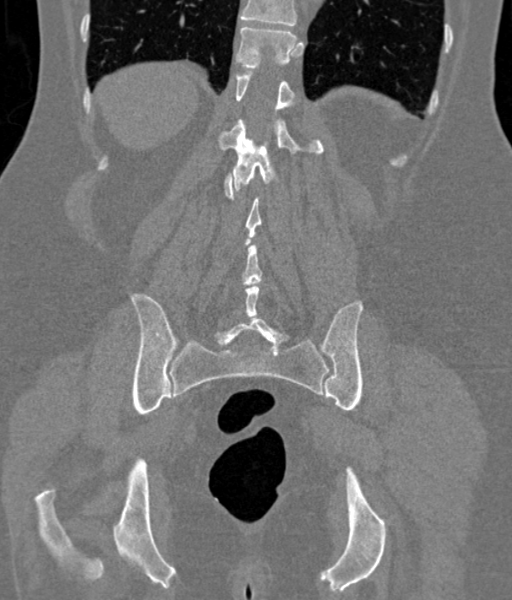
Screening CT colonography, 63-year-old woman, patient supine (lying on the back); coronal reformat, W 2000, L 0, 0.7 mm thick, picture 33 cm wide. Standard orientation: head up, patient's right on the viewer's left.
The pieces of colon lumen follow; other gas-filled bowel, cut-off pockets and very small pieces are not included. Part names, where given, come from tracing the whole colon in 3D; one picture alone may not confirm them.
In pixels: boxes by their left, top, right and bottom edges, outlines as x,y pairs in turn, points as (x, y).
The open lumen of the colon shows in 2 places.
Rectum near the sigmoid colon, near the midline, at (l=209, t=427, r=284, b=520): 4.2 cm wide, gas only. Sigmoid colon near the rectum, near the midline, at outline (251,390,260,390,269,394,273,399,273,404,260,414,254,414,247,424,239,430,231,432,222,430,218,422,222,407,234,394,247,393): 1.9 cm wide, gas-filled, no fluid.